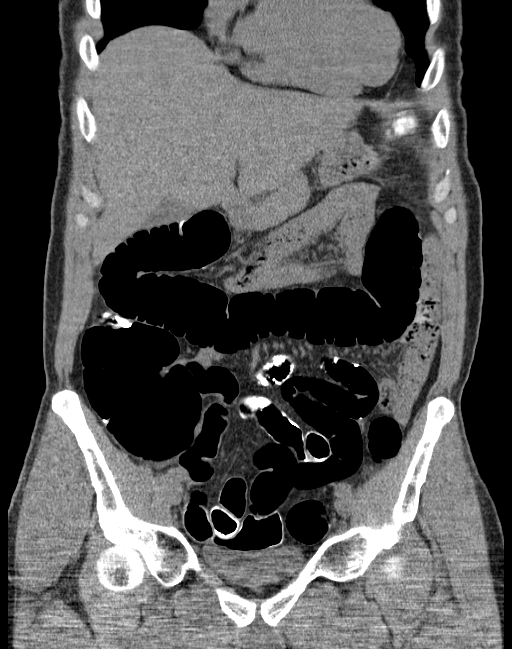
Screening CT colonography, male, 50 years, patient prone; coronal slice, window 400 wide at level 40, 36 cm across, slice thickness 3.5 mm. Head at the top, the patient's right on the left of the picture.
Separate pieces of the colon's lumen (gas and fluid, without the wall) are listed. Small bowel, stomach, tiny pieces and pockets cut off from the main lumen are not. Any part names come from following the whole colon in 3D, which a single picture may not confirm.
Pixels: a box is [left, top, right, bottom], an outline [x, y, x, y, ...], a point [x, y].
Colon lumen: 5 pieces.
| Part | Side | Place | Width | Content |
| --- | --- | --- | --- | --- |
| cecum | on the patient's right | [82, 324, 199, 457] | 5.3 cm | gas, with bright residue at its wall |
| transverse colon | across the midline | outline [396, 209, 415, 225, 420, 262, 409, 267, 419, 274, 419, 284, 410, 287, 416, 299, 407, 302, 414, 306, 412, 317, 392, 339, 363, 342, 354, 336, 351, 344, 337, 344, 335, 336, 315, 341, 305, 330, 298, 336, 269, 329, 229, 352, 214, 342, 192, 342, 187, 331, 177, 334, 165, 322, 124, 315, 100, 290, 104, 262, 119, 246, 128, 247, 139, 232, 149, 237, 154, 229, 170, 232, 174, 224, 183, 239, 185, 225, 208, 212, 218, 214, 228, 230, 227, 247, 218, 257, 198, 267, 140, 268, 133, 278, 182, 277, 210, 286, 225, 296, 227, 322, 231, 301, 247, 294, 269, 296, 276, 304, 278, 296, 306, 291, 316, 302, 322, 290, 340, 288, 364, 293, 380, 310, 382, 304, 363, 283, 366, 248, 383, 217] | 3.6 cm | gas-filled, no fluid |
| sigmoid colon | near the midline | [251, 448, 294, 512] | 2.2 cm | no fluid |
| sigmoid colon | on the patient's left | [287, 502, 326, 543] | 2.2 cm | no fluid |
| sigmoid-descending junction | on the patient's left | [370, 418, 399, 457] | 1.8 cm | filled with gas |